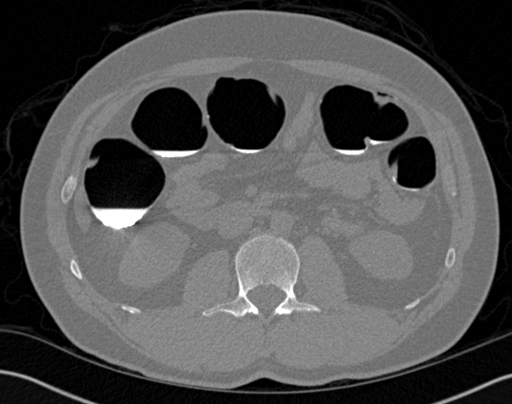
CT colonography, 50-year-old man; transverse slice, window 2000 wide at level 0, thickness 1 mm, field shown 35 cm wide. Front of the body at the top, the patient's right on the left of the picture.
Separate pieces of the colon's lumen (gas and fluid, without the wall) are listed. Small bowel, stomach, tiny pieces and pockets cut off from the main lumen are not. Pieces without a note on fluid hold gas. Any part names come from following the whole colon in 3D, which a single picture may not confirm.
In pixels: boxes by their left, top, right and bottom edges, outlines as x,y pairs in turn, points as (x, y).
Patient supine: fluid settles along the posterior wall.
The slice lies about 8 cm above the iliac crests. 5 separate pieces of colon lumen.
Ascending colon, on the patient's right, at (l=85, t=139, r=164, b=229): 4.6 cm wide, about 20% fluid, tagged bright, near 1450 HU, up to 17 mm deep, fluid at (l=93, t=206, r=147, b=229). Transverse colon, on the patient's right, at (l=132, t=88, r=206, b=157): 4.4 cm wide, 5% of it is fluid, tagged (1280 HU), up to 6 mm deep, fluid at (l=154, t=149, r=197, b=157). Transverse colon, near the midline, at (l=207, t=78, r=284, b=153): 4.4 cm wide, under 5% fluid, tagged (870 HU), up to 4 mm deep, fluid at (l=235, t=148, r=258, b=153). Transverse colon, on the patient's left, at (l=321, t=85, r=407, b=154): 3.7 cm wide, 5% of it is fluid, tagged (1090 HU), up to 5 mm deep, fluid at (l=335, t=148, r=365, b=154). Descending colon, on the patient's left, at (l=389, t=137, r=434, b=191): 2.6 cm wide, under 5% fluid, tagged (310 HU), up to 3 mm deep, fluid at (l=406, t=187, r=420, b=191).